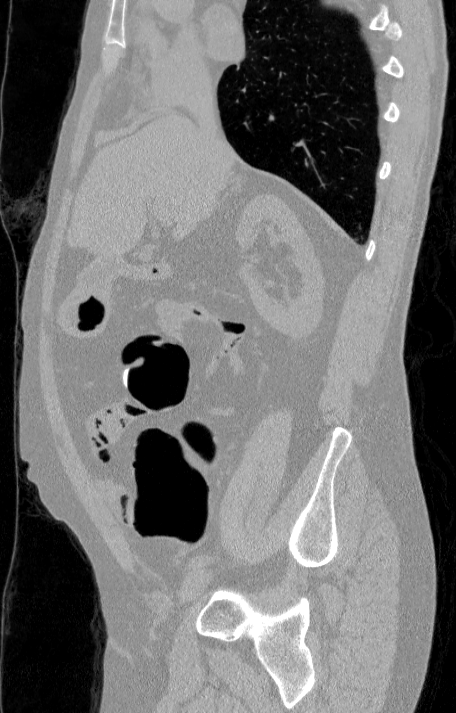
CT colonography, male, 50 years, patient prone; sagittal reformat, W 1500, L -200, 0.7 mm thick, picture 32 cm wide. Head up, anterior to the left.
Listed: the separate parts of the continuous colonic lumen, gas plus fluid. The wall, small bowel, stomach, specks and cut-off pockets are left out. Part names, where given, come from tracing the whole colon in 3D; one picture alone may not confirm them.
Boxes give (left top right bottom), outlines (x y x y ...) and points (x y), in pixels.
The plane lies 5 cm right of the midline. The open lumen of the colon shows in 3 places.
1. Transverse colon: (122 336 188 409); 3.5 cm wide; a little fluid, tagged bright, near 740 HU, up to 6 mm deep, fluid at (123 369 130 386).
2. Cecum: (130 428 207 541); 4.9 cm wide; a little fluid, up to 4 mm deep, fluid at (130 500 134 512).
3. Cecum near the ascending colon: outline (192 423 203 426 207 429 207 432 210 435 214 449 213 455 209 460 195 450 183 434 185 427 188 424); 1.5 cm wide; gas-filled, no fluid.